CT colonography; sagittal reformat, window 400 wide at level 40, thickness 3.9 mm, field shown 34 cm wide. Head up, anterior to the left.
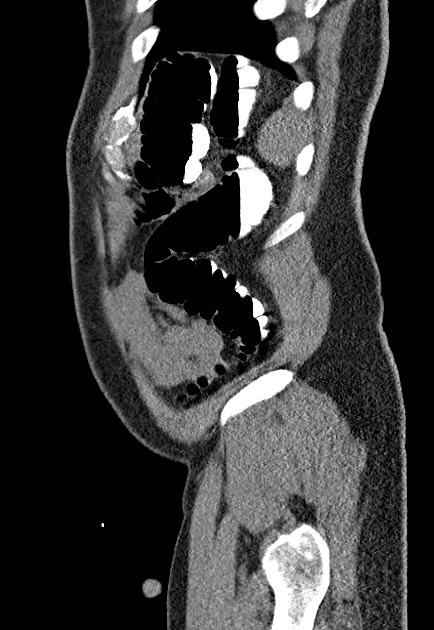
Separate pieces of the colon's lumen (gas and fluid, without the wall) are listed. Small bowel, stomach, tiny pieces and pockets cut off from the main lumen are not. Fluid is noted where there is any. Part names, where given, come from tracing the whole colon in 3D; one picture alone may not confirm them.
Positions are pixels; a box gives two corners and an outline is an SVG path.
Position: supine (lying on the back), as the fluid layers on the back side.
The plane lies 14 cm left of the midline. 6 separate pieces of colon lumen.
1. Transverse colon: x1=141 y1=166 x2=160 y2=186; 1.0 cm wide.
2. Left colic (splenic) flexure running into the transverse colon: x1=142 y1=54 x2=215 y2=182; 3.3 cm wide; fluid fills about 15%, tagged (1440 HU), up to 23 mm deep, fluid at x1=208 y1=67 x2=215 y2=90 and x1=181 y1=124 x2=209 y2=181.
3. Descending colon: outline M152 238H155L159 241L169 253L161 258L147 260L145 255L148 244Z; 1.4 cm wide.
4. Descending colon: outline M172 258L178 262L190 260L194 266L206 260L211 277L218 270L223 281L231 277L244 287L246 292L239 298H254L261 304V315L266 318L261 328L263 336L256 342H246L241 334L231 335L233 326L224 331L217 325L214 320L221 312L219 307L209 317H203L200 309L190 312L185 307L188 296L180 301L177 294L171 301L164 299L158 289H152L147 265H162Z; 2.7 cm wide; about 10% fluid, tagged bright, near 1120 HU, up to 13 mm deep, fluid at x1=233 y1=282 x2=246 y2=297 and x1=250 y1=298 x2=266 y2=337.
5. Descending colon: outline M237 157L249 159L269 182L270 199L259 221L242 235L229 232L223 242L206 249L176 250L158 237L157 233L171 217L192 203L198 204L217 185L224 186L225 176L231 178L238 172L236 167H225L226 161Z; 3.7 cm wide; fluid fills about 35%, tagged bright, near 680 HU, up to 29 mm deep, fluid at x1=234 y1=157 x2=270 y2=235.
6. Descending colon near the left colic (splenic) flexure: outline M237 56L247 58L243 65L254 67L260 77L256 86L243 87L254 89L256 93L241 135L226 136L217 132L220 128L212 123L211 118L216 95L221 91L220 79L228 73L236 72L235 67L225 70V61Z; 2.8 cm wide; about 45% fluid, tagged (440 HU), up to 20 mm deep, fluid at x1=235 y1=56 x2=260 y2=136.